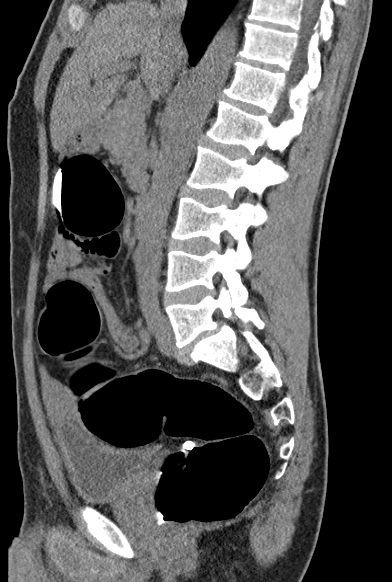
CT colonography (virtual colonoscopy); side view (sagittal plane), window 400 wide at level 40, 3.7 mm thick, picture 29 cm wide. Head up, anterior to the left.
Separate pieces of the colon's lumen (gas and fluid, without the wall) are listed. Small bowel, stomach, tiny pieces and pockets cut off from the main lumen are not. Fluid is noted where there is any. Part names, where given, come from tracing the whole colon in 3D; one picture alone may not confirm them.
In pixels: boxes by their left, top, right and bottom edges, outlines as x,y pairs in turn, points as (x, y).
Position: prone (face down), as the fluid layers on the front side.
The plane lies in the midline. Colon lumen: 5 pieces.
1. Sigmoid colon: (l=39, t=283, r=98, b=353); 3.6 cm wide.
2. Transverse colon: (l=53, t=157, r=122, b=234); 4.5 cm wide; fluid fills about 10%, tagged bright, near 750 HU, up to 8 mm deep, fluid at (l=53, t=170, r=63, b=216).
3. Sigmoid colon: outline (92,367,99,368,102,372,105,372,109,375,100,378,83,391,76,390,76,378,85,370); 1.2 cm wide.
4. Rectosigmoid region: (l=80, t=370, r=251, b=445); 4.8 cm wide.
5. Rectum: (l=158, t=436, r=267, b=521); 5.1 cm wide; gas-filled; some tagged residue lies along the wall.